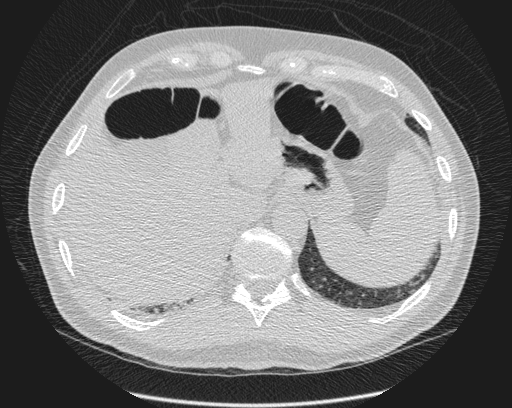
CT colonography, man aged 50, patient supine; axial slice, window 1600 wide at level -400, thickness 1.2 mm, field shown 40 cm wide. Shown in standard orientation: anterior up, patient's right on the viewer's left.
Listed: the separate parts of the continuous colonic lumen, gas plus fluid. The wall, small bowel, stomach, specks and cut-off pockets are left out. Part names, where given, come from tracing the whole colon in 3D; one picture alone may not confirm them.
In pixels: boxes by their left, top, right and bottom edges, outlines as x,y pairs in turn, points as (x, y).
Level: about 21 cm above the top of the iliac crests. Colon lumen: 4 pieces.
| Part | Side | Place | Width | Content |
| --- | --- | --- | --- | --- |
| colonic loop | on the patient's right | (l=105, t=88, r=198, b=138) | 3.7 cm | gas-filled, no fluid |
| colonic loop | on the patient's right | (l=199, t=98, r=219, b=117) | 1.3 cm | gas-filled, no fluid |
| colonic loop | on the patient's left | outline (297,85,311,91,319,91,322,94,313,97,314,104,322,101,322,104,318,105,322,113,329,105,334,107,345,125,328,148,323,149,312,143,301,132,291,132,276,113,277,101) | 3.0 cm | gas only |
| colonic loop | on the patient's left | (l=333, t=132, r=359, b=158) | 1.6 cm | gas only |